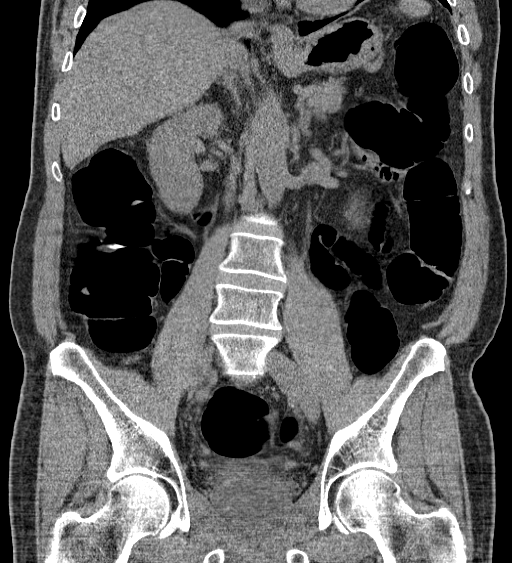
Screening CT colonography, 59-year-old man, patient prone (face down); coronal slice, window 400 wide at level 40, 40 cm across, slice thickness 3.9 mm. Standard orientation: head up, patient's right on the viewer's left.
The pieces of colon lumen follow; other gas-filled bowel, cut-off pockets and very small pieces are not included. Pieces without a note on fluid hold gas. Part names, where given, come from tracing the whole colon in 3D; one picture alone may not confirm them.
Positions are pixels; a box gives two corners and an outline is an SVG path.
11 separate pieces of colon lumen.
| Part | Side | Place | Width |
| --- | --- | --- | --- |
| ascending colon | on the patient's right | x1=70 y1=249 x2=158 y2=315 | 4.0 cm |
| hepatic flexure running into the ascending colon | on the patient's right | x1=73 y1=151 x2=153 y2=245 | 4.1 cm |
| ascending colon | on the patient's right | x1=91 y1=317 x2=155 y2=350 | 2.3 cm |
| upper rectum or lowest sigmoid colon | near the midline | x1=202 y1=389 x2=266 y2=456 | 3.9 cm |
| sigmoid colon | near the midline | x1=283 y1=421 x2=295 y2=438 | 0.9 cm |
| transverse colon | on the patient's left | x1=347 y1=100 x2=447 y2=166 | 3.7 cm |
| sigmoid-descending junction | on the patient's left | x1=348 y1=292 x2=398 y2=371 | 3.1 cm |
| descending colon | on the patient's left | x1=388 y1=255 x2=443 y2=302 | 2.9 cm |
| descending colon running into the left colic (splenic) flexure | on the patient's left | x1=396 y1=26 x2=457 y2=94 | 4.4 cm |
| descending colon | on the patient's left | x1=405 y1=162 x2=455 y2=198 | 2.6 cm |
| descending colon | on the patient's left | x1=409 y1=198 x2=460 y2=273 | 3.9 cm |